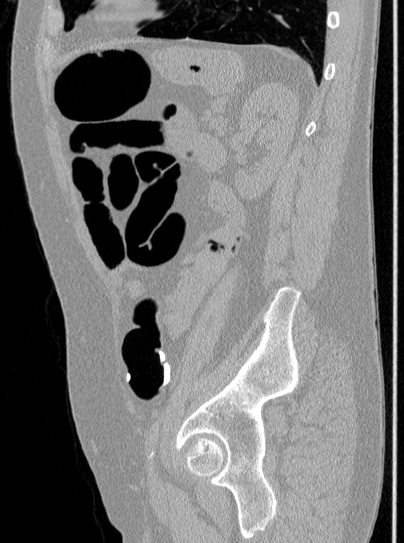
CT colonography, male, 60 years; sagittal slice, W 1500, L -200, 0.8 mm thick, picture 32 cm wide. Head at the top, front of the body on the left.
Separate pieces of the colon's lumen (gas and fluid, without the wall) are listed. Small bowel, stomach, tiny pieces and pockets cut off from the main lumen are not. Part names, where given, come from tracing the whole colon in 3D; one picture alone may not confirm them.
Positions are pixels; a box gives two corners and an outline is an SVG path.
Position: supine (face up), as the fluid layers on the back side.
The plane lies 6 cm left of the midline. Colon lumen: 2 pieces.
1. Left colic (splenic) flexure running into the transverse colon: x1=55 y1=50 x2=149 y2=121; 5.0 cm wide; filled with gas.
2. Sigmoid colon near the descending colon: outline M144 300L152 301L155 306L154 322L159 346L153 352L161 351L164 362L169 366L168 381L160 384L157 392L147 399L139 397L132 388L129 382L131 374L122 353L126 335L141 327L135 322L134 315L136 306Z; 2.8 cm wide; about 10% fluid, contrast-tagged, about 1420 HU, up to 9 mm deep, fluid at x1=158 y1=351 x2=169 y2=385.